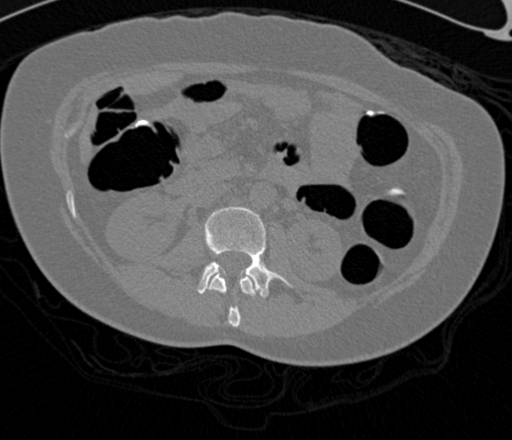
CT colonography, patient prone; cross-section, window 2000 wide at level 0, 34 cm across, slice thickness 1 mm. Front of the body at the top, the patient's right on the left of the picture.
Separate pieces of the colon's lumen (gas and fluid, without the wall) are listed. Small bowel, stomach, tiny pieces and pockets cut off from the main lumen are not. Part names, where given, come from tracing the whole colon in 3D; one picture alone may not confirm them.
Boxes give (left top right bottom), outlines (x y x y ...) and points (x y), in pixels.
Level: about 10 cm above the iliac crests. 4 separate pieces of colon lumen.
1. Hepatic flexure, on the patient's right: (88 123 178 190); 3.6 cm wide; gas-filled; some tagged residue lies along the wall.
2. Descending colon near the splenic flexure, on the patient's left: (341 245 378 283); 2.3 cm wide; filled with gas.
3. Transverse colon, on the patient's left: (357 115 407 165); 3.0 cm wide; gas, with bright residue at its wall.
4. Transverse colon near the splenic flexure, on the patient's left: (363 200 412 247); 2.7 cm wide; filled with gas.